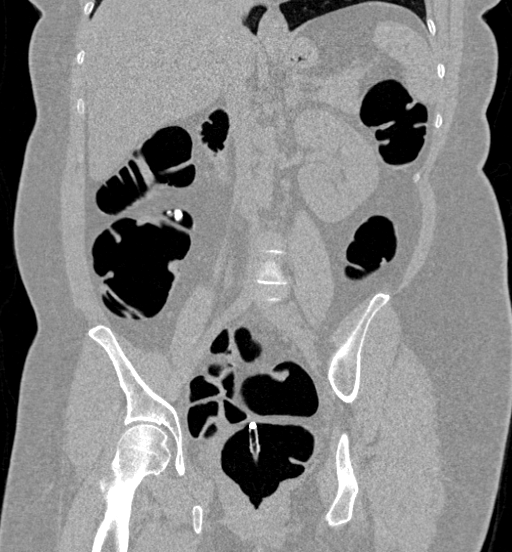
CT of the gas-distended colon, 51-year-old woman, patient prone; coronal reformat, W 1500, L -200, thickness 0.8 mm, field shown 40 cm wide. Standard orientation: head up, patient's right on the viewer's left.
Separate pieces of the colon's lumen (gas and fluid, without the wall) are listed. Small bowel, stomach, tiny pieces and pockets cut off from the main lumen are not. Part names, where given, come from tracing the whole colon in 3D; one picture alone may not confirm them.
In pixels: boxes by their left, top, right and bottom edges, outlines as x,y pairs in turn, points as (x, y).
10 separate pieces of colon lumen.
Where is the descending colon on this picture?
On the patient's left, (l=346, t=216, r=395, b=278), 3.0 cm wide, no fluid; on the patient's left, outline (388,80,399,83,410,96,411,101,404,107,406,111,416,103,422,104,426,111,424,122,412,124,413,128,425,128,423,142,414,159,404,163,386,162,379,146,388,144,390,138,376,137,377,130,382,131,396,122,393,119,378,125,367,125,360,115,366,94,378,83), 3.0 cm wide, filled with gas.
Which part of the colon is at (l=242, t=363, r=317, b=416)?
Sigmoid colon, 3.0 cm wide, no fluid.
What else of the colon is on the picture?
Cecum near the ascending colon, on the patient's right, outline (125,218,135,220,137,226,169,226,189,238,183,257,168,260,166,268,173,279,164,303,149,316,125,302,104,282,114,277,113,270,100,276,94,267,96,239,107,229,114,241,120,243,120,233,112,224), 4.3 cm wide, filled with gas.
Transverse colon running into the hepatic flexure, on the patient's right, outline (130,161,137,167,146,189,142,195,139,195,119,211,115,213,105,212,97,203,98,190,103,185,106,187,108,185,106,182,113,176,116,176,124,184,120,170,125,167,135,185,138,186,136,176,129,165), 2.2 cm wide, gas only.
Cecum, on the patient's right, (l=103, t=292, r=125, b=315), 0.8 cm wide, gas-filled, no fluid.
Hepatic flexure, on the patient's right, (l=141, t=127, r=194, b=186), 3.0 cm wide, gas only.
Ascending colon, on the patient's right, (l=180, t=212, r=191, b=227), 0.7 cm wide, gas-filled; some tagged residue lies along the wall.
Rectum, across the midline, outline (257,424,299,426,313,440,311,454,305,461,292,456,287,458,303,470,296,476,279,480,275,490,262,497,256,508,240,484,224,471,222,451,226,442,248,425,248,449,256,465,261,451), 2.7 cm wide, gas only.
Sigmoid colon, near the midline, outline (242,328,248,332,250,336,249,340,254,343,259,350,258,354,250,361,246,361,242,356,237,341,235,339,236,332), 1.3 cm wide, filled with gas.